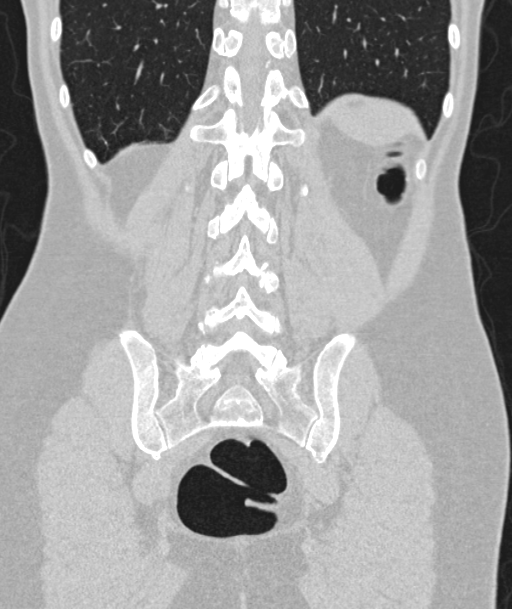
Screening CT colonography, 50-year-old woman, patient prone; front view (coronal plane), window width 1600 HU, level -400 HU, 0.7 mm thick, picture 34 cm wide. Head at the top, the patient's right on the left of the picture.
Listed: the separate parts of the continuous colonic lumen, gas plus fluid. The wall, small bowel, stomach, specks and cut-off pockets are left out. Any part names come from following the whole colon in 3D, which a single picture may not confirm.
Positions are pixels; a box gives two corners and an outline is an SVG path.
Colon lumen: 2 pieces.
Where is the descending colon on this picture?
On the patient's left, x1=378 y1=168 x2=404 y2=201, 1.6 cm wide, filled with gas.
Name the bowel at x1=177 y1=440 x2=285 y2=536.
Rectum near the sigmoid colon, 3.9 cm wide, gas-filled, no fluid.